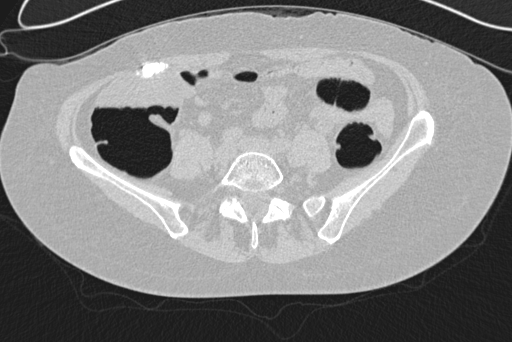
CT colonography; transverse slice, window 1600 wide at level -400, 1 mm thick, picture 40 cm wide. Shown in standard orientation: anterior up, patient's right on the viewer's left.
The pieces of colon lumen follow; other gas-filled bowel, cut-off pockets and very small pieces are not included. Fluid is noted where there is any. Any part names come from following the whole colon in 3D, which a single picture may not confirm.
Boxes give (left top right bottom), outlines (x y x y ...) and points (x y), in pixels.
The fluid lies against the front wall of the bowel, so the patient is prone (lying on the front).
Height: about 3 cm below the iliac crests. Colon lumen: 3 pieces.
1. Cecum near the ascending colon, on the patient's right: (91 74 177 177); 4.2 cm wide; about 35% fluid, untagged (30 HU), up to 28 mm deep, fluid at (95 74 177 109).
2. Transverse colon, on the patient's left: (317 78 369 110); 2.1 cm wide.
3. Sigmoid-descending junction, on the patient's left: (336 123 380 167); 2.5 cm wide.